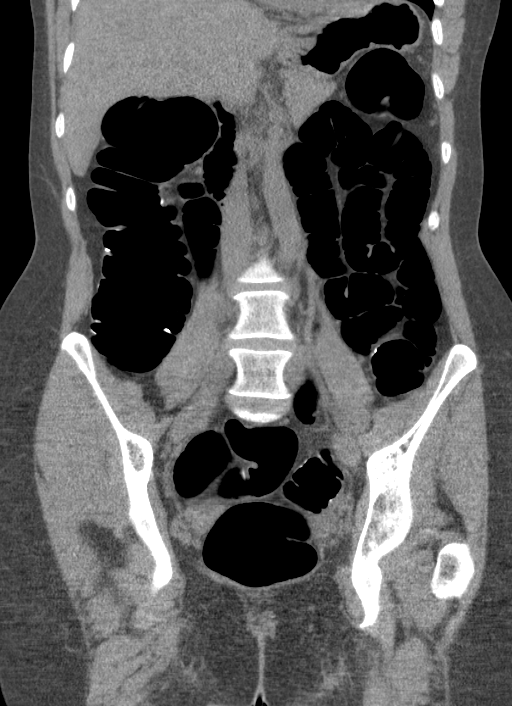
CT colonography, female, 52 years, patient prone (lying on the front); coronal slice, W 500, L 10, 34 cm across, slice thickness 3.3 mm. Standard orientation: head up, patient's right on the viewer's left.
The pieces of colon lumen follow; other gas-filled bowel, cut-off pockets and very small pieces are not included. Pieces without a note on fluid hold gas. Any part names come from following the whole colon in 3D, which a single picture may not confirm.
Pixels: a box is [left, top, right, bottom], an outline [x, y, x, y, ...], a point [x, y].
The open lumen of the colon shows in 8 places.
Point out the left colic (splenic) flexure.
On the patient's left, [347, 50, 422, 116], 2.8 cm wide.
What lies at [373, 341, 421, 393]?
Sigmoid-descending junction, 2.8 cm wide.
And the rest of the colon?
Ascending colon near the cecum, on the patient's right, [88, 168, 190, 371], 4.9 cm wide, gas-filled; some tagged residue lies along the wall.
Hepatic flexure, on the patient's right, [98, 98, 216, 179], 4.2 cm wide.
Sigmoid colon, on the patient's right, [175, 433, 225, 493], 2.3 cm wide.
Rectum, across the midline, [204, 504, 315, 584], 4.7 cm wide.
Sigmoid colon, near the midline, outline [230, 421, 237, 422, 246, 430, 283, 428, 294, 435, 295, 451, 292, 460, 279, 481, 267, 492, 256, 494, 248, 490, 252, 481, 251, 471, 259, 471, 261, 465, 257, 460, 238, 453, 227, 432, 226, 424], 2.7 cm wide.
Sigmoid colon, on the patient's left, outline [310, 460, 317, 460, 320, 465, 329, 469, 339, 485, 336, 492, 328, 497, 325, 505, 317, 506, 319, 510, 310, 509, 288, 495, 285, 490, 285, 487, 290, 483, 296, 489, 301, 488, 301, 484, 294, 476], 2.2 cm wide.